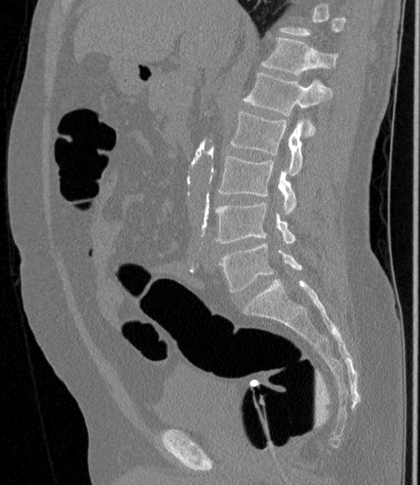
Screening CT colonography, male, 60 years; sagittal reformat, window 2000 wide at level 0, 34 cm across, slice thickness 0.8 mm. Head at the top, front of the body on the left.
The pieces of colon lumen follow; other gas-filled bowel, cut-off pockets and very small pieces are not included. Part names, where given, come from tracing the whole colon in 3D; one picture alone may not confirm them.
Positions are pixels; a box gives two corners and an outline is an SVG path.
The fluid lies against the posterior wall of the bowel, so the patient is supine (lying on the back).
The plane lies 1 cm right of the midline. 5 separate pieces of colon lumen.
1. Transverse colon: x1=55 y1=109 x2=115 y2=200; 3.4 cm wide; gas-filled, no fluid.
2. Sigmoid colon: x1=118 y1=264 x2=149 y2=295; 2.0 cm wide; filled with gas.
3. Sigmoid colon: outline M130 322H139L141 325L150 324L157 334V341L165 344V357L161 359H151L131 343L129 339L125 337L122 330L124 325Z; 2.0 cm wide; gas only.
4. Stretch from the rectum to the sigmoid colon: outline M160 279L181 285L211 316L229 321L233 335L240 329L260 330L281 337L298 349L297 360H307L326 384V421L275 444L267 418V394L260 392L257 399L254 387L259 389L262 385L285 392L284 385L269 379L286 367L224 377L195 365L171 334L140 305L153 283Z; 4.3 cm wide; about 5% fluid, contrast-tagged, about 380 HU, up to 16 mm deep, fluid at x1=311 y1=368 x2=329 y2=428.
5. Rectum: outline M249 389L251 391V400L257 414V419L259 421L265 438V444L262 448L257 447L252 442L246 430L247 428L244 421V399L246 392Z; 1.2 cm wide; gas only.